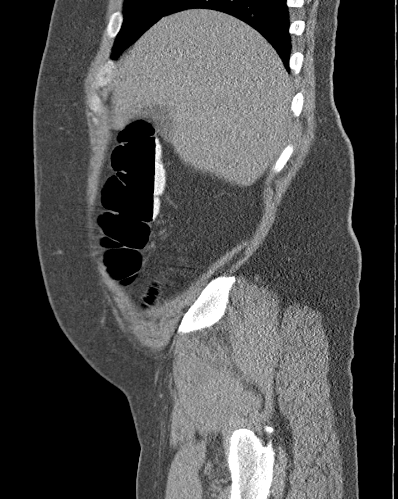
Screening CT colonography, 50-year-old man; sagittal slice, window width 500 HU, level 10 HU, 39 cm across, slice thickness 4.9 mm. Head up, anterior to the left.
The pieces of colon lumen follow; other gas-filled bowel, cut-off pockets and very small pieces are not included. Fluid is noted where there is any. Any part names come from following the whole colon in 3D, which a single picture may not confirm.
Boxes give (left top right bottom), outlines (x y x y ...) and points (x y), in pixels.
The fluid lies against the back wall of the bowel, so the patient is supine (lying on the back).
The plane lies 12 cm right of the midline. 3 separate pieces of colon lumen.
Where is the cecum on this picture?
(105 238 119 246), 0.5 cm wide; (106 249 139 277), 2.6 cm wide.
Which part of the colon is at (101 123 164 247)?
Ascending colon near the cecum, 3.7 cm wide, about 10% fluid, tagged bright, near 230 HU, up to 14 mm deep, fluid at (151 138 164 219).